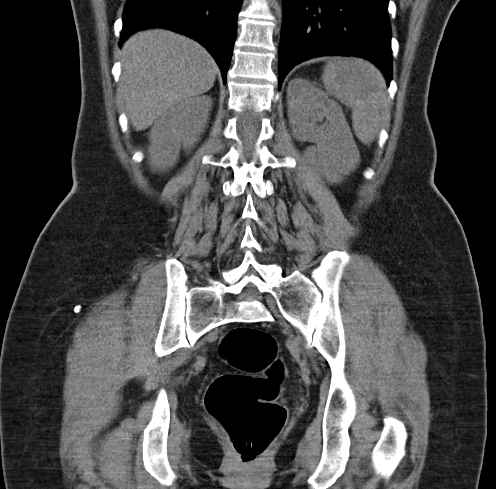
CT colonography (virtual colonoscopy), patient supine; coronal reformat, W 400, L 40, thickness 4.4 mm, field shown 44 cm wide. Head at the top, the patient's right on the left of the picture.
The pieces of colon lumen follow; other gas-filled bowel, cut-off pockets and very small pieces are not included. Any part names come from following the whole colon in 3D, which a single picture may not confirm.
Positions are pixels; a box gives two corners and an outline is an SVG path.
Colon lumen: 3 pieces.
Rectum, near the midline, at outline M225 376L274 382V397H257L255 401L276 405L285 412L279 429L250 459L244 460L225 423L208 409L205 402L210 386Z: 4.0 cm wide, gas only. Upper rectum or lowest sigmoid colon, near the midline, at x1=221 y1=329 x2=276 y2=371: 3.5 cm wide, no fluid. Rectum near the sigmoid colon, near the midline, at x1=268 y1=363 x2=282 y2=380: 1.0 cm wide, gas-filled, no fluid.